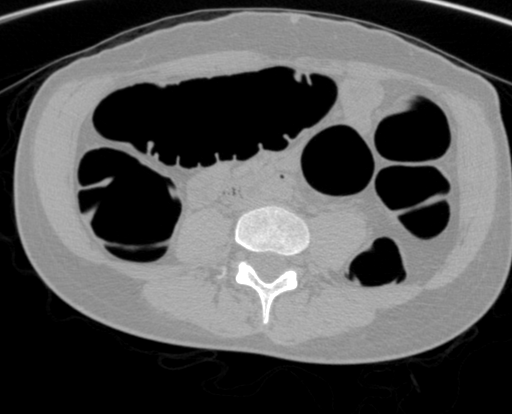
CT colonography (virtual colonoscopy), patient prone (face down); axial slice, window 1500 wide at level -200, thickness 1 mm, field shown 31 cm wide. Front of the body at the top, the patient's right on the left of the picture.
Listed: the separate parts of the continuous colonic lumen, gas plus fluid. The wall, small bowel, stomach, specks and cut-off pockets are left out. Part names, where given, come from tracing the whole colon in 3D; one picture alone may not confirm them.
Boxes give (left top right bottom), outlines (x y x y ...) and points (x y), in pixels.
Height: about 2 cm above the iliac crests. 8 separate pieces of colon lumen.
| Part | Side | Place | Width | Content |
| --- | --- | --- | --- | --- |
| ascending colon | on the patient's right | (79 148 180 244) | 4.3 cm | no fluid |
| transverse colon | across the midline | (93 67 336 167) | 4.7 cm | filled with gas |
| ascending colon | on the patient's right | outline (107 247 114 247 128 251 140 250 143 248 164 248 165 250 160 256 152 260 142 261 120 257 111 252) | 0.8 cm | no fluid |
| sigmoid colon | on the patient's left | (302 126 373 194) | 3.9 cm | no fluid |
| descending colon | on the patient's left | (350 238 404 285) | 2.1 cm | gas only |
| transverse colon | on the patient's left | (375 99 449 160) | 3.1 cm | filled with gas |
| sigmoid colon | on the patient's left | (376 166 448 209) | 2.5 cm | no fluid |
| sigmoid colon | on the patient's left | (400 202 448 237) | 1.8 cm | filled with gas |